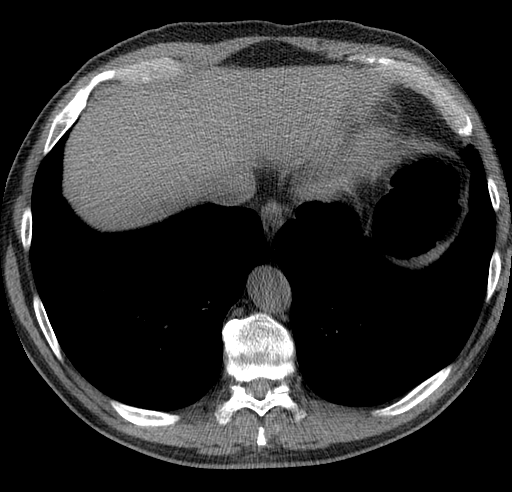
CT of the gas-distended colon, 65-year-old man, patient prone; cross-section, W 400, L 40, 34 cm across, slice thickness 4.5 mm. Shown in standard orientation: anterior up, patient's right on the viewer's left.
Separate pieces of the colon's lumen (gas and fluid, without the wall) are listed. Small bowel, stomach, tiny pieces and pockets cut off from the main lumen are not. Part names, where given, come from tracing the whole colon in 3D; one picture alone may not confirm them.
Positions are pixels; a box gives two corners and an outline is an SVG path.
The slice lies about 18 cm above the iliac crests. Colon lumen: one piece.
1. Left colic (splenic) flexure, on the patient's left: x1=376 y1=164 x2=457 y2=253; 4.2 cm wide; gas-filled, no fluid.